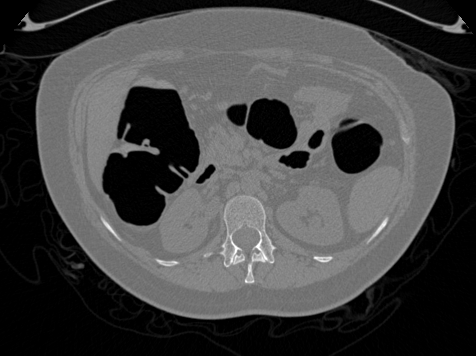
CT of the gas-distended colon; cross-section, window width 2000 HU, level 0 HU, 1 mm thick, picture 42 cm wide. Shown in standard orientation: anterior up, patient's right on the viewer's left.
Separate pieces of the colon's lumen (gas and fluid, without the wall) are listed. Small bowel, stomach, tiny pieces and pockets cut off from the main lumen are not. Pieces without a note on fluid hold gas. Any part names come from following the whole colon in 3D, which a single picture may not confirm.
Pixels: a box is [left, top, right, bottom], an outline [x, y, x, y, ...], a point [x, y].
The fluid lies against the anterior wall of the bowel, so the patient is prone (face down).
Level: about 11 cm above the iliac crests. The open lumen of the colon shows in 4 places.
1. Transverse colon running into the hepatic flexure, on the patient's right: outline [145, 75, 160, 76, 170, 82, 199, 153, 192, 171, 178, 166, 186, 177, 172, 163, 167, 165, 182, 179, 181, 183, 172, 192, 155, 184, 164, 206, 155, 221, 135, 224, 119, 215, 104, 190, 103, 174, 113, 153, 123, 158, 135, 151, 160, 153, 147, 137, 140, 144, 127, 141, 129, 122, 118, 137, 132, 84]; 4.9 cm wide; fluid fills about 5%, untagged (70 HU), up to 13 mm deep, fluid at [132, 75, 173, 89].
2. Transverse colon, near the midline: [227, 105, 246, 124]; 1.4 cm wide.
3. Transverse colon, near the midline: [247, 99, 296, 148]; 3.5 cm wide.
4. Descending colon, on the patient's left: [332, 124, 381, 172]; 3.7 cm wide.